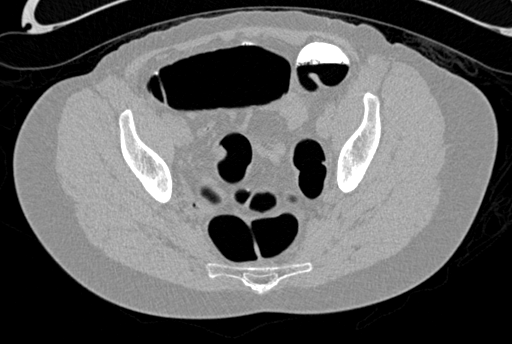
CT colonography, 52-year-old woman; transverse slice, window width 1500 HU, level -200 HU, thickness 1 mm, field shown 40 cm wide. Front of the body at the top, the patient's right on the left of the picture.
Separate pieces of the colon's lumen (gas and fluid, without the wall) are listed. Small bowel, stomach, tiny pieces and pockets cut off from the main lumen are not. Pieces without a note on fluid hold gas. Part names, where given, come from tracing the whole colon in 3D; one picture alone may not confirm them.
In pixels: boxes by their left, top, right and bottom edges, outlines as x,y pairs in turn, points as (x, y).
Position: prone (face down), as the fluid layers on the front side.
Level: about 10 cm below the iliac crests. 8 separate pieces of colon lumen.
| Part | Side | Place | Width | Content |
| --- | --- | --- | --- | --- |
| transverse colon | on the patient's right | (l=148, t=76, r=162, b=101) | 0.8 cm | gas |
| transverse colon | on the patient's right | (l=159, t=41, r=289, b=109) | 4.7 cm | under 5% fluid, tagged (380 HU), up to 4 mm deep, fluid at (l=242, t=41, r=252, b=45) |
| sigmoid colon | near the midline | (l=208, t=214, r=297, b=261) | 2.8 cm | gas |
| sigmoid colon | near the midline | (l=218, t=134, r=251, b=182) | 1.9 cm | gas |
| sigmoid colon | near the midline | (l=236, t=192, r=248, b=202) | 0.7 cm | gas |
| sigmoid colon | near the midline | (l=250, t=193, r=275, b=211) | 1.4 cm | gas |
| sigmoid colon | on the patient's left | (l=294, t=140, r=325, b=197) | 2.2 cm | gas |
| sigmoid colon | on the patient's left | (l=297, t=43, r=348, b=90) | 2.6 cm | 50% of it is fluid, tagged bright, near 980 HU, up to 19 mm deep, fluid at (l=298, t=43, r=348, b=66) |
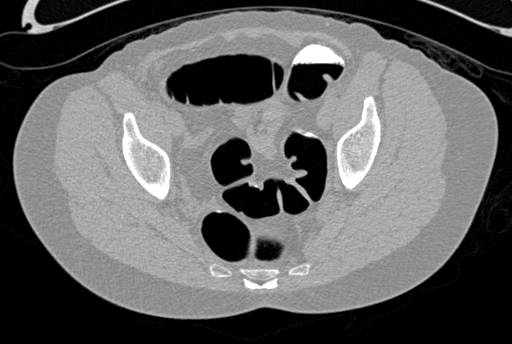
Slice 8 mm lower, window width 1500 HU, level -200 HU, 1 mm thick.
Colon lumen: 8 pieces.
| Part | Side | Place | Width | Content |
| --- | --- | --- | --- | --- |
| transverse colon | on the patient's right | (l=167, t=55, r=272, b=105) | 3.7 cm | gas |
| sigmoid colon | on the patient's right | (l=202, t=213, r=248, b=260) | 3.1 cm | gas |
| sigmoid colon | near the midline | (l=211, t=139, r=252, b=184) | 2.2 cm | gas |
| sigmoid colon | near the midline | outline (271,179,275,182,283,181,294,187,308,203,305,209,297,213,286,211,283,206,282,192,278,186,275,191,278,211,271,215,249,216,242,210,237,210,223,197,225,191,246,183,249,187,262,191,264,183) | 2.1 cm | gas |
| rectosigmoid region | near the midline | (l=257, t=241, r=280, b=259) | 1.1 cm | gas |
| transverse colon | near the midline | (l=274, t=63, r=282, b=88) | 0.6 cm | gas |
| sigmoid colon | on the patient's left | outline (301,132,313,134,325,152,326,173,322,192,317,200,312,199,307,190,296,180,306,176,308,171,304,168,293,168,292,163,297,160,297,156,292,154,287,157,285,154,285,144,288,138,294,133,300,135) | 2.3 cm | fluid fills about 5%, tagged (410 HU), up to 5 mm deep, fluid at (l=301, t=132, r=314, b=138) |
| sigmoid colon | on the patient's left | (l=288, t=45, r=343, b=99) | 2.5 cm | about 35% fluid, contrast-tagged, about 970 HU, up to 17 mm deep, fluid at (l=293, t=45, r=343, b=66) |
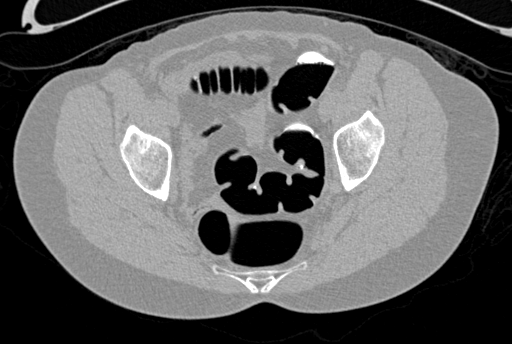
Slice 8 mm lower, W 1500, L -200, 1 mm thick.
8 separate pieces of colon lumen.
| Part | Side | Place | Width | Content |
| --- | --- | --- | --- | --- |
| sigmoid colon | on the patient's right | (l=199, t=211, r=229, b=254) | 2.3 cm | gas |
| transverse colon | on the patient's right | (l=200, t=73, r=209, b=93) | 0.7 cm | gas |
| transverse colon | on the patient's right | (l=210, t=71, r=216, b=91) | 0.5 cm | gas |
| sigmoid colon | across the midline | outline (296,123,309,127,311,136,322,148,323,182,318,196,310,193,307,196,312,205,288,211,279,200,273,212,244,213,235,209,221,195,232,183,229,180,219,183,215,174,216,163,230,151,235,150,227,157,230,161,248,156,254,160,254,179,246,188,259,196,263,192,260,179,266,173,285,175,288,186,295,174,310,179,319,175,302,157,292,164,284,159,285,151,282,148,277,151,274,146,275,139) | 2.5 cm | 5% of it is fluid, contrast-tagged, about 630 HU, up to 10 mm deep, fluid at (l=285, t=123, r=313, b=135) |
| transverse colon | on the patient's right | (l=220, t=69, r=230, b=92) | 0.8 cm | gas |
| rectosigmoid region | near the midline | (l=232, t=221, r=301, b=266) | 3.4 cm | gas |
| transverse colon | near the midline | (l=234, t=68, r=267, b=93) | 1.2 cm | gas |
| sigmoid colon | on the patient's left | outline (306,52,316,52,330,60,333,69,319,94,316,97,312,95,306,97,309,101,307,106,294,110,283,102,278,102,277,106,281,112,274,106,273,89,282,76,297,65,298,58) | 2.8 cm | fluid fills about 15%, tagged bright, near 990 HU, up to 12 mm deep, fluid at (l=297, t=52, r=332, b=66) |